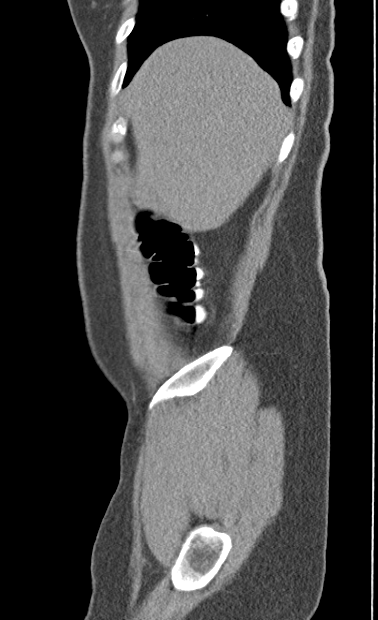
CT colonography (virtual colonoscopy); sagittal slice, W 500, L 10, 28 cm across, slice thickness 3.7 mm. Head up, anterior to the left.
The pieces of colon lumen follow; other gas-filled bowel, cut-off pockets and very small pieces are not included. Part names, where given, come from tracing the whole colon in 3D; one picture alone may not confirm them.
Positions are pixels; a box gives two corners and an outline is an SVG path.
Position: supine (lying on the back), as the fluid layers on the back side.
The plane lies 11 cm right of the midline. Colon lumen: 2 pieces.
Ascending colon at outline M145 220L176 225L178 232L185 235L183 241L196 245L198 253L191 255L192 259H196V264L187 263L183 266L188 270L202 271L199 283L185 289L187 292L201 291L199 298L185 299L175 294H166L160 289L172 283L157 282L153 277L151 265L163 263L164 260L153 259L158 252L154 250L148 255L142 246L144 239L140 236V225Z: 2.2 cm wide, 10% of it is fluid, tagged (410 HU), up to 7 mm deep, fluid at x1=192 y1=245 x2=198 y2=254, x1=193 y1=269 x2=202 y2=285 and x1=192 y1=291 x2=201 y2=299. Ascending colon at x1=185 y1=306 x2=203 y2=322: 1.0 cm wide, 70% of it is fluid, tagged bright, near 500 HU, up to 9 mm deep, fluid at x1=192 y1=306 x2=203 y2=322.